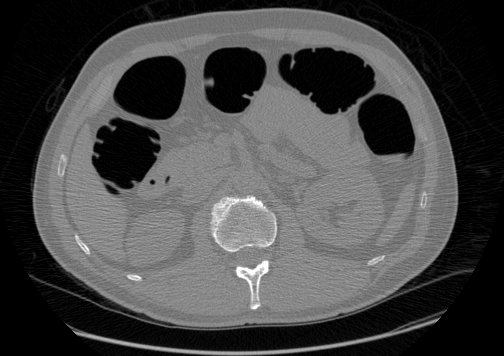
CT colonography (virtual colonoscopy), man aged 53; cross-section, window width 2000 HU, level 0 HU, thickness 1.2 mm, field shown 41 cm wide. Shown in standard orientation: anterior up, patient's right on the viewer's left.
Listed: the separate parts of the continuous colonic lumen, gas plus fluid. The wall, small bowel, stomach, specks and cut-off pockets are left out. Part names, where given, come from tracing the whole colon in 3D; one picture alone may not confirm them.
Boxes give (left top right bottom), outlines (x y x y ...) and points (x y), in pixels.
Patient supine (lying on the back): fluid settles along the posterior wall.
Level: about 11 cm above the iliac crests. 5 separate pieces of colon lumen.
1. Colonic loop, on the patient's right: (92 118 159 187); 4.2 cm wide; gas only.
2. Colonic loop, on the patient's right: (114 56 185 118); 4.8 cm wide; gas only.
3. Colonic loop, near the midline: (204 48 265 112); 3.9 cm wide; no fluid.
4. Colonic loop, on the patient's left: (279 48 373 113); 4.5 cm wide; gas-filled, no fluid.
5. Colonic loop, on the patient's left: (358 95 414 162); 3.9 cm wide; about 10% fluid, not tagged, about 10 HU, up to 8 mm deep, fluid at (377 153 405 162).